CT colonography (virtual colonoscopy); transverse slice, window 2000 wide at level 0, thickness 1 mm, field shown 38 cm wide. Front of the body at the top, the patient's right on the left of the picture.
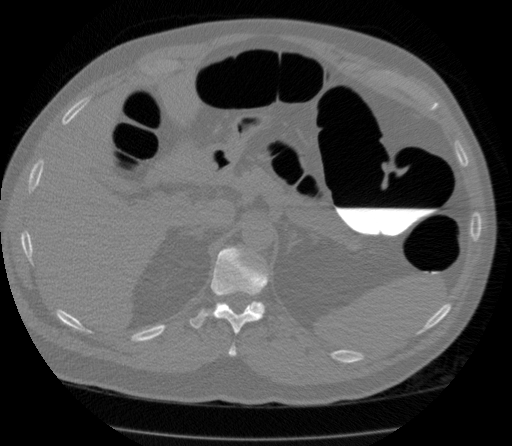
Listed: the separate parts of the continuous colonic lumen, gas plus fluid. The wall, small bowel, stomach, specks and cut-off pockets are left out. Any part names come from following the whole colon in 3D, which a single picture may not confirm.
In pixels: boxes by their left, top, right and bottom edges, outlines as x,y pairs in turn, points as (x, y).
Patient supine: fluid settles along the back wall.
The slice lies about 16 cm above the iliac crests. The open lumen of the colon shows in 7 places.
Right colic (hepatic) flexure, on the patient's right, at (l=114, t=124, r=157, b=158): 2.0 cm wide, gas only. Right colic (hepatic) flexure, on the patient's right, at (l=124, t=93, r=159, b=127): 2.1 cm wide, filled with gas. Transverse colon, across the midline, at (l=197, t=50, r=322, b=107): 4.0 cm wide, filled with gas. Sigmoid colon, on the patient's left, at outline (274,144,283,145,295,153,299,168,302,172,293,183,289,183,286,178,279,175,274,169,273,159,281,152,279,151,272,154,273,150,270,147): 1.8 cm wide, gas only. Sigmoid colon, on the patient's left, at (l=298, t=176, r=316, b=194): 1.0 cm wide, filled with gas. Transverse colon, on the patient's left, at outline (337,87,355,93,376,122,381,135,378,142,387,155,387,160,380,163,381,191,389,186,391,173,399,178,410,168,409,163,398,166,396,162,405,148,417,148,440,158,452,173,453,186,447,199,396,235,358,232,337,211,319,145,323,127,317,124,319,101): 4.4 cm wide, 20% of it is fluid, contrast-tagged, about 1120 HU, up to 23 mm deep, fluid at (l=337, t=205, r=433, b=235). Descending colon, on the patient's left, at (l=404, t=215, r=458, b=270): 3.6 cm wide, no fluid.